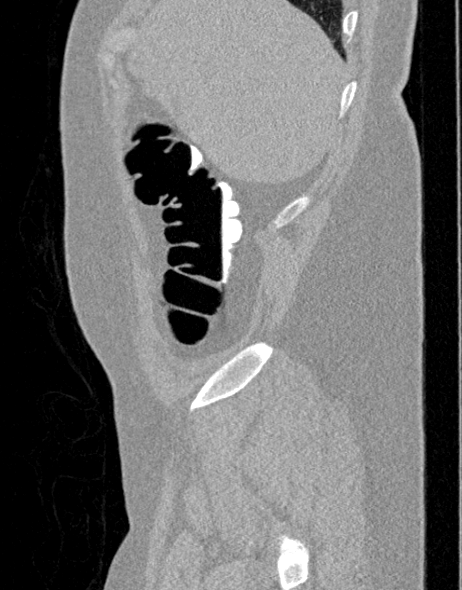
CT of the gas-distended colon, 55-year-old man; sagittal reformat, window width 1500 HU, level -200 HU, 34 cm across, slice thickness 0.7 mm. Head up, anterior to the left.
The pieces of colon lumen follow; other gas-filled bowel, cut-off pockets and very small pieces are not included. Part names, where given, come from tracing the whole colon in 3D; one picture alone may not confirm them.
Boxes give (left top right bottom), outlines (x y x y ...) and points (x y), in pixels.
The fluid lies against the posterior wall of the bowel, so the patient is supine (lying on the back).
The plane lies 13 cm right of the midline. Colon lumen: 3 pieces.
1. Ascending colon: outline (146 125 170 129 155 139 170 141 164 153 182 142 201 154 188 176 202 168 214 180 211 190 218 183 230 188 241 231 227 250 225 281 180 269 195 265 190 262 168 262 172 247 201 245 167 240 165 229 183 223 163 219 165 209 182 206 176 195 163 204 166 192 148 204 135 193 143 174 131 174 125 159); 3.8 cm wide; about 15% fluid, tagged bright, near 900 HU, up to 18 mm deep, fluid at (188 146 201 169) and (218 183 241 281).
2. Ascending colon near the cecum: outline (169 270 216 289 220 293 218 301 220 302 215 307 215 311 211 314 203 313 169 302 163 292 165 274); 2.2 cm wide; no fluid.
3. Upper cecum or lowest ascending colon: (168 311 207 343); 2.1 cm wide; filled with gas.